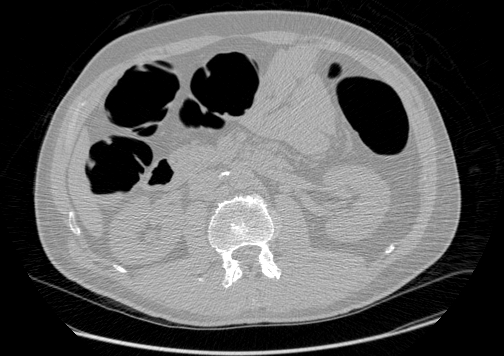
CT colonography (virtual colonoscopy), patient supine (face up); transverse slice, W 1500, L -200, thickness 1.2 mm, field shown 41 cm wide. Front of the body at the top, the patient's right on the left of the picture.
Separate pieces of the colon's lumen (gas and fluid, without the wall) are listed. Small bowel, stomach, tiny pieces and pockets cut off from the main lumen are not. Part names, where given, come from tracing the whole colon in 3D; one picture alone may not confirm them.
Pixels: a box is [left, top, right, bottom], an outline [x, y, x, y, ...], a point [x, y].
Height: about 10 cm above the iliac crests. The open lumen of the colon shows in 6 places.
1. Colonic loop, on the patient's right: outline [115, 136, 143, 142, 151, 151, 151, 160, 146, 165, 133, 153, 134, 159, 143, 168, 142, 172, 137, 172, 138, 180, 128, 190, 112, 191, 112, 195, 118, 196, 105, 202, 92, 190, 86, 166, 91, 170, 96, 164, 90, 154, 91, 147, 100, 141, 110, 145]; 3.5 cm wide; fluid fills about 5%, not tagged, about 60 HU, up to 8 mm deep, fluid at [99, 193, 118, 202].
2. Colonic loop, on the patient's right: [105, 65, 178, 127]; 4.1 cm wide; gas-filled, no fluid.
3. Colonic loop, on the patient's right: [133, 125, 156, 135]; 0.6 cm wide; no fluid.
4. Colonic loop, near the midline: outline [233, 52, 244, 55, 257, 76, 258, 83, 250, 106, 239, 115, 211, 111, 223, 121, 220, 127, 185, 124, 180, 111, 186, 100, 195, 102, 202, 114, 208, 111, 192, 92, 194, 74, 201, 68, 208, 78, 211, 75, 208, 62, 218, 54]; 3.9 cm wide; no fluid.
5. Colonic loop, on the patient's left: [329, 64, 339, 76]; 0.7 cm wide; filled with gas.
6. Colonic loop, on the patient's left: [337, 77, 408, 154]; 4.4 cm wide; gas-filled, no fluid.
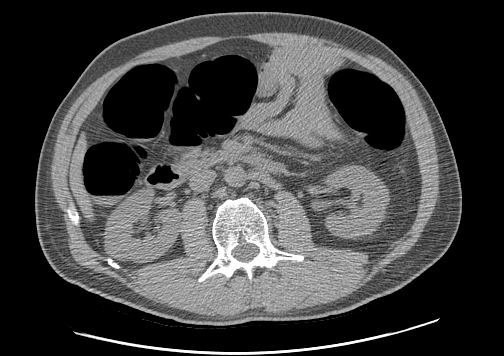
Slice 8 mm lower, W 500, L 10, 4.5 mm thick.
The open lumen of the colon shows in 4 places.
1. Colonic loop, on the patient's right: [84, 144, 137, 204]; 3.5 cm wide; about 10% fluid, not tagged, about 40 HU, up to 10 mm deep, fluid at [91, 193, 120, 204].
2. Colonic loop, on the patient's right: [104, 65, 172, 145]; 4.2 cm wide; a trace of fluid.
3. Colonic loop, on the patient's right: outline [228, 56, 242, 58, 255, 74, 255, 88, 246, 109, 225, 114, 234, 120, 226, 132, 210, 134, 206, 130, 204, 136, 196, 132, 195, 148, 181, 158, 174, 151, 166, 156, 174, 140, 172, 121, 179, 122, 174, 105, 180, 92, 188, 90, 197, 102, 203, 100, 190, 84, 193, 70, 202, 63, 213, 65, 219, 58]; 4.2 cm wide; fluid fills about 5%, not tagged, about 10 HU, up to 13 mm deep, fluid at [167, 143, 196, 158].
4. Colonic loop, on the patient's left: [330, 70, 402, 147]; 4.2 cm wide; filled with gas.
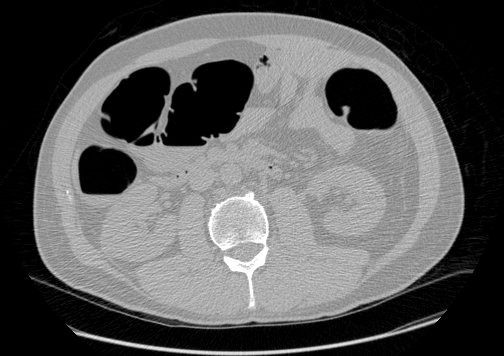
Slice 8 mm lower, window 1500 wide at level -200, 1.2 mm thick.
The open lumen of the colon shows in 3 places.
1. Colonic loop, on the patient's right: [79, 146, 135, 203]; 3.8 cm wide; about 10% fluid, untagged (50 HU), up to 10 mm deep, fluid at [82, 192, 114, 203].
2. Colonic loop, on the patient's right: outline [226, 60, 249, 68, 252, 84, 247, 99, 242, 109, 235, 112, 238, 118, 233, 127, 217, 136, 201, 135, 205, 142, 181, 166, 155, 171, 131, 149, 131, 141, 104, 129, 101, 120, 110, 122, 111, 117, 102, 111, 103, 104, 121, 81, 138, 70, 160, 68, 168, 75, 168, 92, 162, 95, 164, 102, 157, 118, 136, 138, 151, 133, 152, 142, 161, 144, 161, 134, 168, 136, 169, 111, 175, 111, 171, 105, 176, 88, 189, 83, 196, 92, 198, 80, 192, 77, 194, 71, 204, 64]; 4.3 cm wide; fluid fills about 15%, not tagged, about 50 HU, up to 26 mm deep, fluid at [131, 140, 201, 171].
3. Colonic loop, on the patient's left: [326, 69, 396, 128]; 3.5 cm wide; filled with gas.